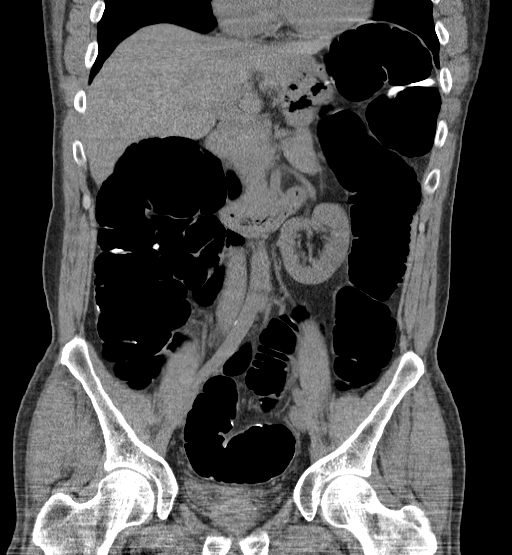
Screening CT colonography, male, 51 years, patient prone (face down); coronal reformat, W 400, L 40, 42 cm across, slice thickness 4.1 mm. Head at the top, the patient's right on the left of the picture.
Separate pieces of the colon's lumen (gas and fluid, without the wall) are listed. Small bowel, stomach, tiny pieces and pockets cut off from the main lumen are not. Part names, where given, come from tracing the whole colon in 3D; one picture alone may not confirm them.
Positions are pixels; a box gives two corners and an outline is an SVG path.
11 separate pieces of colon lumen.
1. Stretch from the right colic (hepatic) flexure to the cecum, on the patient's right: outline M169 138L188 139L197 144L195 154L217 160L224 200L211 212H202L200 203L194 213L179 216L161 213L141 194L154 238L149 249L170 271L156 281L179 282L185 295L170 303H185L189 312L168 330L158 350L112 360L107 344L142 343L100 335L105 311L97 290L109 282L96 283L95 263L103 253L136 250L102 247L101 230L127 225L97 220L98 194L132 145L136 153L140 142L157 139L162 152Z; 5.2 cm wide; under 5% fluid, contrast-tagged, about 500 HU, fluid at x1=106 y1=248 x2=122 y2=251.
2. Cecum, on the patient's right: x1=117 y1=359 x2=158 y2=385; 1.6 cm wide; no fluid.
3. Sigmoid colon, across the midline: outline M219 376L228 379L235 390L233 415L227 417L230 425L215 433L222 438L221 448L225 450L235 437L253 427L282 426L293 439L292 455L282 471L262 480L238 481L218 479L213 472L201 474L193 467L186 450L191 441L185 438L188 415L195 409L198 396L208 393L204 389L206 383Z; 4.1 cm wide; gas only.
4. Transverse colon near the right colic (hepatic) flexure, near the midline: x1=229 y1=178 x2=236 y2=193; 0.6 cm wide; no fluid.
5. Sigmoid colon, near the midline: x1=246 y1=355 x2=283 y2=394; 1.9 cm wide; no fluid.
6. Sigmoid colon, on the patient's left: x1=261 y1=320 x2=292 y2=352; 2.0 cm wide; gas-filled, no fluid.
7. Sigmoid colon, near the midline: x1=261 y1=348 x2=285 y2=358; 0.3 cm wide; filled with gas.
8. Descending colon, on the patient's left: outline M340 112L356 117L362 139H371L377 147L397 156L412 171L419 188L418 202L407 224V252L401 262L404 269L384 299L360 288L350 276L353 241L362 237L353 233L351 208L356 203L349 198L359 191L341 182L320 132L322 123Z; 4.8 cm wide; gas-filled; some tagged residue lies along the wall.
9. Splenic flexure, on the patient's left: x1=328 y1=25 x2=430 y2=99; 3.8 cm wide; gas-filled; some tagged residue lies along the wall.
10. Sigmoid-descending junction, on the patient's left: x1=334 y1=288 x2=394 y2=382; 3.8 cm wide; no fluid.
11. Transverse colon, on the patient's left: x1=367 y1=87 x2=439 y2=155; 4.1 cm wide; gas-filled; some tagged residue lies along the wall.